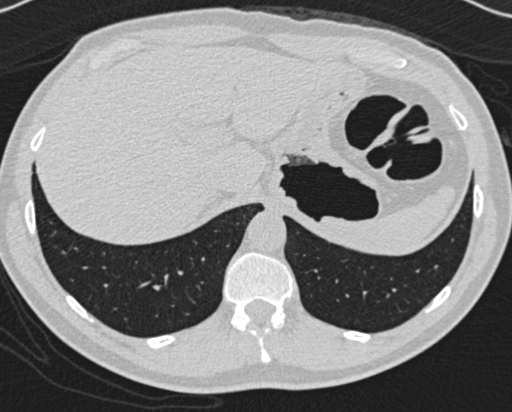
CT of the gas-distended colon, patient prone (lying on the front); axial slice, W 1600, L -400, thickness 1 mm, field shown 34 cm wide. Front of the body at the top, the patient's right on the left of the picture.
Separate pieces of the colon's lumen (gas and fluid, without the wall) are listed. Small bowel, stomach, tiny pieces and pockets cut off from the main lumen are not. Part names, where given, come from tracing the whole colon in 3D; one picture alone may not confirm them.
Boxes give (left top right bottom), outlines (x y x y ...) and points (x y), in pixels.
Height: about 16 cm above the top of the iliac crests. The open lumen of the colon shows in 2 places.
1. Left colic (splenic) flexure, on the patient's left: outline (372 96 389 96 404 106 396 111 388 119 385 128 366 147 361 149 349 142 346 134 346 120 360 101); 2.3 cm wide; gas only.
2. Left colic (splenic) flexure, on the patient's left: outline (414 106 419 106 424 111 427 122 405 132 405 140 415 145 427 144 436 139 441 149 440 161 434 170 420 177 393 178 387 173 392 165 391 158 383 165 375 167 369 162 367 155 374 148 385 148 385 143 392 139 393 142 387 146 396 142 396 127); 2.3 cm wide; no fluid.